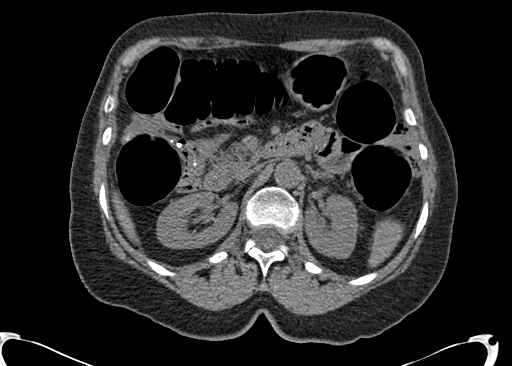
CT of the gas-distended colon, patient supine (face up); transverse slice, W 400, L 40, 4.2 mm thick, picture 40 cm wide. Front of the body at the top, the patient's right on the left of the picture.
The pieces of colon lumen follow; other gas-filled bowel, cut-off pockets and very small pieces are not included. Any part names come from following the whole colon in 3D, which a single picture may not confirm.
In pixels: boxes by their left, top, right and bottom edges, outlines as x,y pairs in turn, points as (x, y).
Level: about 9 cm above the top of the iliac crests. The open lumen of the colon shows in 5 places.
1. Colon, on the patient's right: (l=118, t=141, r=179, b=203); 4.1 cm wide; filled with gas.
2. Colon, on the patient's right: (l=127, t=48, r=177, b=112); 3.3 cm wide; no fluid.
3. Colon, on the patient's right: (l=166, t=61, r=275, b=123); 2.8 cm wide; gas only.
4. Colon, on the patient's left: (l=338, t=85, r=393, b=141); 3.7 cm wide; no fluid.
5. Colon, on the patient's left: (l=354, t=147, r=409, b=208); 3.3 cm wide; gas-filled, no fluid.